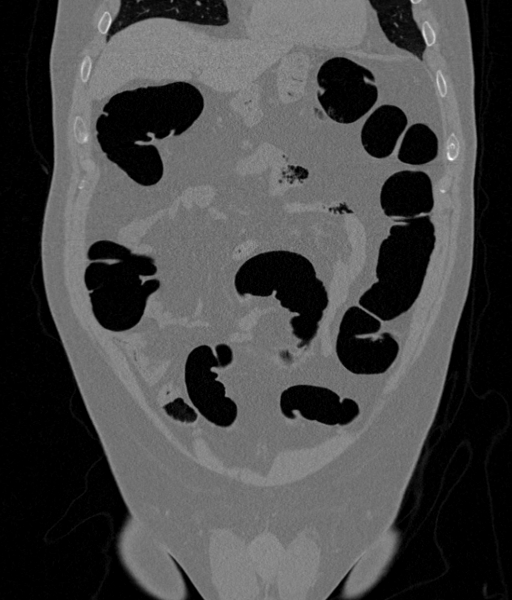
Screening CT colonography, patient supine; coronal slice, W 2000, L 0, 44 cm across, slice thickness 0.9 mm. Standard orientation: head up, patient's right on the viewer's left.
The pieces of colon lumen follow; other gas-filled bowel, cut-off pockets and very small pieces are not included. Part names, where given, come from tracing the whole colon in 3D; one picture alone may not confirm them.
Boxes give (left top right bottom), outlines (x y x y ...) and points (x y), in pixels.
Colon lumen: 11 pieces.
1. Cecum near the ascending colon, on the patient's right: (85 240 158 330); 4.5 cm wide; filled with gas.
2. Hepatic flexure, on the patient's right: outline (177 82 197 89 202 108 191 124 177 134 174 128 159 138 148 130 145 134 149 140 133 142 152 145 162 166 155 183 139 183 102 149 97 136 98 118 109 115 104 107 119 93); 4.0 cm wide; no fluid.
3. Sigmoid colon, on the patient's right: outline (201 346 210 348 218 364 212 365 209 370 216 374 214 380 222 384 223 396 235 404 235 416 228 425 219 425 208 419 189 396 185 376 186 362 189 354); 2.8 cm wide; filled with gas.
4. Sigmoid colon, on the patient's right: (216 345 231 365); 1.2 cm wide; no fluid.
5. Sigmoid colon, near the midline: outline (279 251 293 252 305 258 326 293 326 305 316 321 315 332 301 346 305 341 294 333 291 322 300 313 283 306 275 289 261 295 241 293 236 287 236 275 249 259 261 253); 3.7 cm wide; gas-filled, no fluid.
6. Sigmoid colon, on the patient's left: (281 385 357 424); 2.8 cm wide; filled with gas.
7. Transverse colon near the left colic (splenic) flexure, on the patient's left: (318 58 376 122); 3.6 cm wide; gas-filled, no fluid.
8. Junction of the sigmoid and descending colon, on the patient's left: (337 307 397 373); 3.0 cm wide; gas only.
9. Descending colon, on the patient's left: outline (401 171 423 172 429 179 432 206 412 217 427 216 434 241 416 297 405 310 382 319 359 301 379 281 380 248 391 235 392 226 406 226 409 223 403 221 412 218 388 215 381 204 383 185); 4.2 cm wide; gas-filled, no fluid.
10. Descending colon, on the patient's left: (362 105 406 156); 3.0 cm wide; filled with gas.
11. Descending colon, on the patient's left: (398 124 436 164); 3.0 cm wide; gas only.